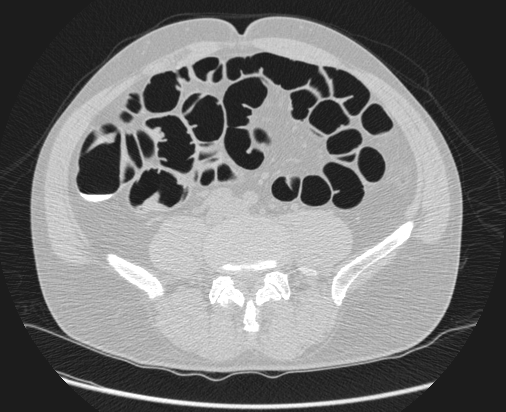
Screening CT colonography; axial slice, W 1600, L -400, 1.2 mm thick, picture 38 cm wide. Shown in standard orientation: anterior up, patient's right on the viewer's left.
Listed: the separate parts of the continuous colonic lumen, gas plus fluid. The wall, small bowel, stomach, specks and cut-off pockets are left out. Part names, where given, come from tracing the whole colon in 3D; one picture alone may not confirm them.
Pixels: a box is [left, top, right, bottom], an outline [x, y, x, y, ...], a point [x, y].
Position: supine, as the fluid layers on the back side.
The slice lies about 1 cm below the top of the iliac crests. Colon lumen: 5 pieces.
Ascending colon, on the patient's right, at [77, 133, 119, 200]: 3.0 cm wide, 10% of it is fluid, contrast-tagged, about 1050 HU, up to 7 mm deep, fluid at [81, 192, 111, 200]. Upper cecum or lowest ascending colon, on the patient's right, at [126, 135, 141, 167]: 0.7 cm wide, filled with gas. Transverse colon, on the patient's right, at [127, 94, 140, 112]: 0.8 cm wide, gas-filled, no fluid. Cecum near the ascending colon, on the patient's right, at [138, 133, 152, 156]: 0.9 cm wide, no fluid. Junction of the sigmoid and descending colon, on the patient's left, at [362, 104, 391, 133]: 1.8 cm wide, no fluid.
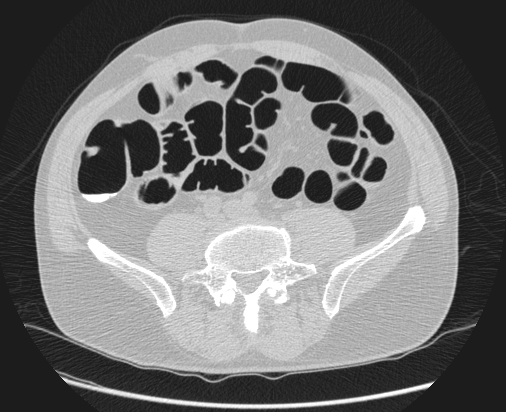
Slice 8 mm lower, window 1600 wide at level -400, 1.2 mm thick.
2 separate pieces of colon lumen.
Ascending colon near the cecum, on the patient's right, at [78, 120, 158, 201]: 3.2 cm wide, fluid fills about 5%, tagged bright, near 1120 HU, up to 7 mm deep, fluid at [82, 192, 115, 201]. Junction of the sigmoid and descending colon, on the patient's left, at outline [371, 112, 378, 112, 381, 114, 384, 122, 390, 126, 392, 131, 392, 138, 389, 141, 385, 143, 380, 143, 364, 124, 364, 117]: 1.4 cm wide, filled with gas.
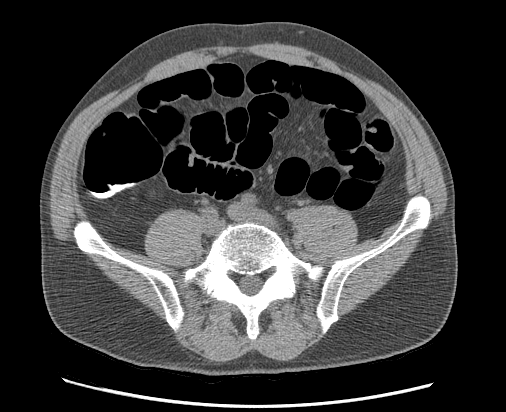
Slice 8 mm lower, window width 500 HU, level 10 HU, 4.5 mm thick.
Colon lumen: 3 pieces.
Ascending colon near the cecum, on the patient's right, at [84, 113, 161, 197]: 4.1 cm wide, fluid fills about 5%, tagged bright, near 760 HU, fluid at [90, 182, 134, 197]. Cecum, on the patient's right, at outline [164, 108, 174, 111, 179, 118, 179, 128, 177, 131, 174, 131, 165, 141, 162, 141, 143, 119, 140, 112, 144, 110, 160, 117, 161, 114, 159, 111]: 1.6 cm wide, gas only. Junction of the sigmoid and descending colon, on the patient's left, at outline [380, 121, 386, 123, 388, 132, 391, 136, 391, 145, 386, 149, 379, 149, 367, 140, 368, 133, 376, 134, 379, 131, 377, 122]: 1.3 cm wide, gas-filled, no fluid.